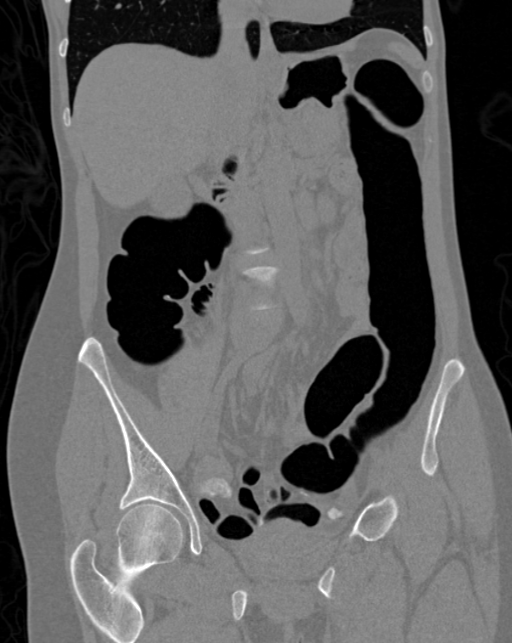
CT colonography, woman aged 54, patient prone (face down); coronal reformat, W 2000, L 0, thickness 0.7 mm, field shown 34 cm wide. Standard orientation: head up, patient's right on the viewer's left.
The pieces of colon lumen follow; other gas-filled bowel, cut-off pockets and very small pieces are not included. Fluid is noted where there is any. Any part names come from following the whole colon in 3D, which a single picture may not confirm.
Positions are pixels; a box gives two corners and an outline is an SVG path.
Colon lumen: 4 pieces.
1. Right colic (hepatic) flexure running into the ascending colon, on the patient's right: outline M196 204H207L219 213L229 241L215 268L207 259L203 261L205 271L200 280L193 281L177 269L187 284L182 297L162 295L181 309L180 319L172 326L180 331L178 347L156 362L136 360L122 348L118 341L120 333L108 319L107 306L112 299L108 288L110 263L116 255H128L122 239L133 221L142 216L181 220Z; 3.8 cm wide.
2. Transverse colon, on the patient's left: outline M347 96L355 98L383 129L406 140L416 164L433 303L434 345L417 396L404 415L363 441L362 448L356 450L352 471L342 484L329 491H315L289 482L282 473V464L299 447L310 444L322 445L328 457L335 458L331 441L338 435L352 440L351 430L357 427V419L374 405V394L387 378L391 354L370 319L363 180L351 146Z; 4.1 cm wide.
3. Sigmoid colon near the descending colon, on the patient's left: outline M363 335H372L381 351L378 377L336 427L323 437L314 434L305 415L309 389L342 346Z; 3.2 cm wide.
4. Descending colon running into the splenic flexure, on the patient's left: x1=355 y1=60 x2=422 y2=125; 2.9 cm wide.